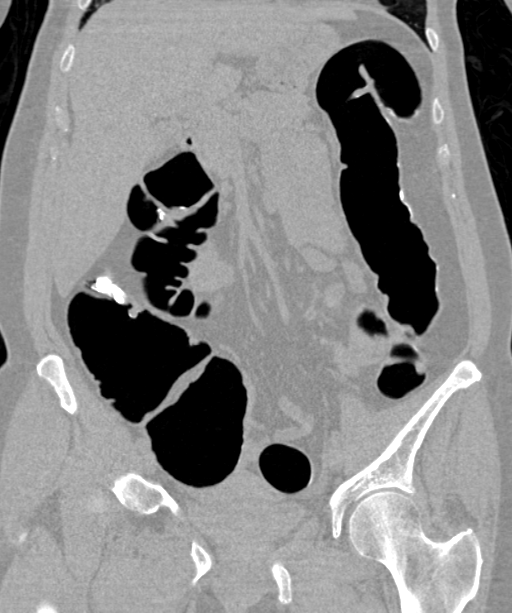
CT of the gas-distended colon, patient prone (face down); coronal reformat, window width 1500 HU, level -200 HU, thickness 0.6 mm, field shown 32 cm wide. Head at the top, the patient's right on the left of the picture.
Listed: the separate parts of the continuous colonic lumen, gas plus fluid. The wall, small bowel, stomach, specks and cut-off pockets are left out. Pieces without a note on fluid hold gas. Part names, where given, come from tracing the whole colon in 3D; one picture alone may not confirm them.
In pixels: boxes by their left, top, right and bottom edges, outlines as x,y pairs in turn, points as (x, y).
The open lumen of the colon shows in 11 places.
1. Ascending colon near the cecum, on the patient's right: outline (78,293,130,305,126,310,130,319,147,311,183,330,189,346,206,344,209,353,179,374,162,400,139,421,129,420,113,405,114,397,102,395,101,380,90,371,82,350,74,342,68,315); 5.3 cm wide.
2. Ascending colon near the cecum, on the patient's right: outline (101,277,110,279,111,282,122,291,124,301,117,301,108,292,98,291,95,288,93,288,98,285,98,278); 0.9 cm wide; filled with fluid, tagged (1450 HU).
3. Right colic (hepatic) flexure, on the patient's right: (l=128, t=186, r=156, b=229); 1.6 cm wide.
4. Transverse colon running into the right colic (hepatic) flexure, on the patient's right: outline (216,193,213,224,194,231,203,233,205,238,198,244,185,244,194,252,190,261,179,262,186,268,186,275,173,277,180,282,178,286,168,283,163,287,166,291,175,291,167,300,169,307,185,289,193,297,188,314,172,314,149,299,145,286,148,274,135,268,133,254,143,238,167,244,168,239,157,234,169,228,177,229,178,221,196,214); 2.3 cm wide.
5. Right colic (hepatic) flexure, on the patient's right: outline (188,152,194,155,212,186,193,204,167,206,151,194,144,178,147,173,156,171,177,155); 3.0 cm wide.
6. Cecum, on the patient's right: (l=147, t=356, r=246, b=486); 5.4 cm wide.
7. Sigmoid colon, near the midline: (l=260, t=445, r=309, b=492); 2.7 cm wide.
8. Left colic (splenic) flexure running into the transverse colon, on the patient's left: outline (368,40,384,43,399,53,419,88,419,103,412,113,399,115,385,104,376,81,361,62,357,71,365,84,356,87,346,99,369,94,395,139,398,199,406,207,410,223,420,231,435,270,433,291,437,307,421,333,390,314,390,297,378,286,379,274,366,261,350,228,340,185,342,171,348,164,341,161,337,130,317,98,317,83,329,59,344,48); 3.8 cm wide; gas-filled; some tagged residue lies along the wall.
9. Transverse colon, on the patient's left: (l=360, t=312, r=384, b=331); 0.9 cm wide.
10. Sigmoid colon, on the patient's left: (l=378, t=363, r=423, b=397); 1.9 cm wide.
11. Sigmoid colon, on the patient's left: (l=393, t=346, r=413, b=355); 0.5 cm wide.